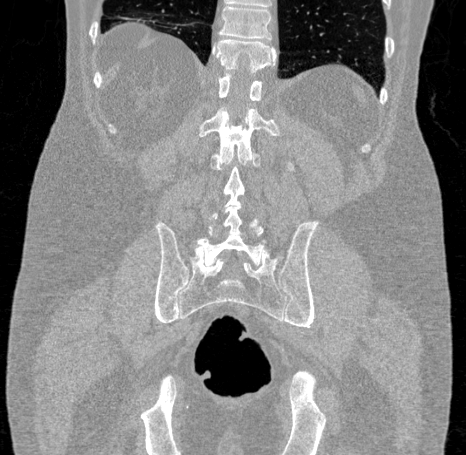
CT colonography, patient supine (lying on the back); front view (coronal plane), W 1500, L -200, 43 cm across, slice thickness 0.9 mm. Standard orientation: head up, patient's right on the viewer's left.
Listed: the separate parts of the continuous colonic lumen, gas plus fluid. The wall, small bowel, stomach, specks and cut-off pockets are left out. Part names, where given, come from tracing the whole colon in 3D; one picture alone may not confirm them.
Boxes give (left top right bottom), outlines (x y x y ...) and points (x y), in pixels.
The open lumen of the colon shows in one place.
Rectum, near the midline, at (195 316 269 396): 4.8 cm wide, gas only.